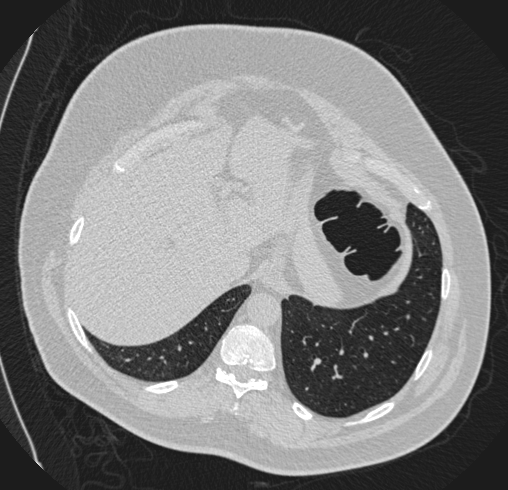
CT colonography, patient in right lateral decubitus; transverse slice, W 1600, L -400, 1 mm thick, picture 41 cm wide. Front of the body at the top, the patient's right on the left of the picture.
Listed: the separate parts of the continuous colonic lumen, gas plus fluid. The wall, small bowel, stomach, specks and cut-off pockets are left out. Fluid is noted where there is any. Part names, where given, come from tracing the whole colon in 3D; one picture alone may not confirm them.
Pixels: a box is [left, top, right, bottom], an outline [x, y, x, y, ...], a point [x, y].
The slice lies about 19 cm above the top of the iliac crests. The open lumen of the colon shows in one place.
1. Left colic (splenic) flexure, on the patient's left: outline [333, 190, 356, 192, 360, 196, 357, 208, 369, 203, 386, 220, 377, 225, 377, 229, 386, 225, 384, 233, 390, 227, 396, 229, 399, 244, 394, 250, 401, 252, 379, 278, 370, 279, 367, 273, 351, 272, 345, 264, 345, 256, 357, 250, 349, 250, 351, 246, 348, 245, 338, 251, 327, 239, 322, 226, 338, 216, 319, 220, 314, 208]; 3.2 cm wide.